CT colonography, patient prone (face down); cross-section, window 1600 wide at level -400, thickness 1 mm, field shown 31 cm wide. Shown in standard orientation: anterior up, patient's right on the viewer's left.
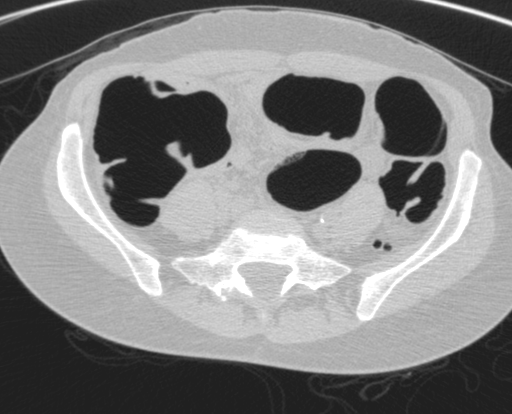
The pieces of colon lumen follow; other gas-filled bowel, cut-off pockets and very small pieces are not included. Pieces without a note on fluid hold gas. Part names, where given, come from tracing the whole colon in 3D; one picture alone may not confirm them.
Positions are pixels; a box gives two corners and an outline is an SVG path.
Level: about 2 cm below the top of the iliac crests. Colon lumen: 5 pieces.
1. Cecum near the ascending colon, on the patient's right: outline M125 77L142 78L158 99L198 92L212 94L225 108L224 126L229 136L222 156L202 166L195 165L191 152L183 153L179 140L164 146L165 153L184 172L163 196L137 199L158 209L153 220L143 225L124 220L113 208L112 196L107 191V187L111 191L115 184L106 171L127 158L102 162L94 145L103 92L112 82Z; 4.1 cm wide.
2. Transverse colon, on the patient's left: x1=264 y1=75 x2=363 y2=138; 3.4 cm wide.
3. Sigmoid colon, on the patient's left: x1=267 y1=150 x2=360 y2=209; 3.1 cm wide.
4. Transverse colon, on the patient's left: x1=376 y1=77 x2=445 y2=155; 3.4 cm wide.
5. Junction of the sigmoid and descending colon, on the patient's left: outline M397 161L420 163L407 178L406 186L414 184L433 163L440 164L443 169L440 197L436 200L435 207L422 220L412 221L406 214L422 200L418 195L407 199L398 211L388 205L380 179L392 170L393 164Z; 1.5 cm wide.
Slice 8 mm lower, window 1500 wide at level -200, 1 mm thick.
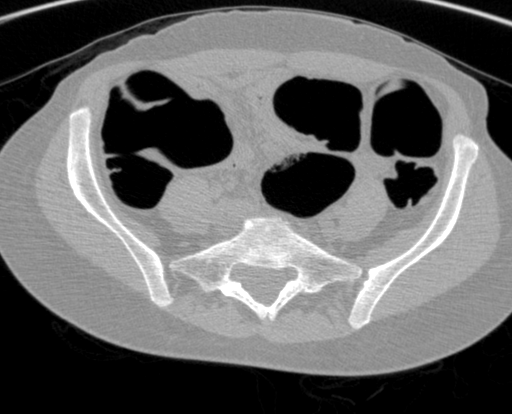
5 separate pieces of colon lumen.
1. Cecum near the ascending colon, on the patient's right: outline M143 71L166 78L195 101L215 104L231 138V147L223 158L191 167L177 164L156 146L134 151V155L171 174L150 207L130 205L118 196L111 175L122 168L108 167L107 160L121 155L106 152L102 135L114 88L120 99L138 112L172 99L138 98L127 81Z; 4.0 cm wide.
2. Upper rectum or lowest sigmoid colon: x1=262 y1=153 x2=353 y2=216; 3.2 cm wide.
3. Transverse colon, on the patient's left: x1=274 y1=77 x2=361 y2=150; 3.4 cm wide.
4. Transverse colon, on the patient's left: x1=371 y1=82 x2=440 y2=156; 3.6 cm wide.
5. Junction of the sigmoid and descending colon, on the patient's left: outline M398 162L404 164L413 163L414 170L429 168L435 178L433 184L414 204L410 196L406 199L403 206H397L387 190L385 180H396L399 177L396 167Z; 1.7 cm wide.
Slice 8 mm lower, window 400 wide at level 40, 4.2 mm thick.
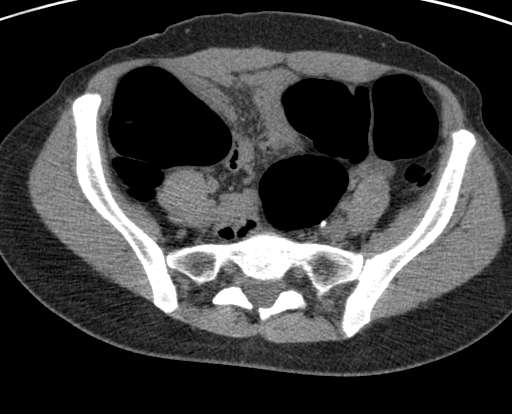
The open lumen of the colon shows in 5 places.
1. Cecum, on the patient's right: x1=111 y1=69 x2=229 y2=166; 4.0 cm wide.
2. Upper cecum or lowest ascending colon, on the patient's right: outline M122 159L147 166L154 170L159 175L157 183L154 186H138L131 184L124 176L121 175V171L117 167L116 161Z; 1.3 cm wide.
3. Upper rectum or lowest sigmoid colon: x1=260 y1=157 x2=345 y2=225; 3.5 cm wide.
4. Transverse colon, on the patient's left: x1=286 y1=80 x2=367 y2=157; 3.4 cm wide.
5. Transverse colon, on the patient's left: x1=374 y1=76 x2=436 y2=157; 3.5 cm wide.